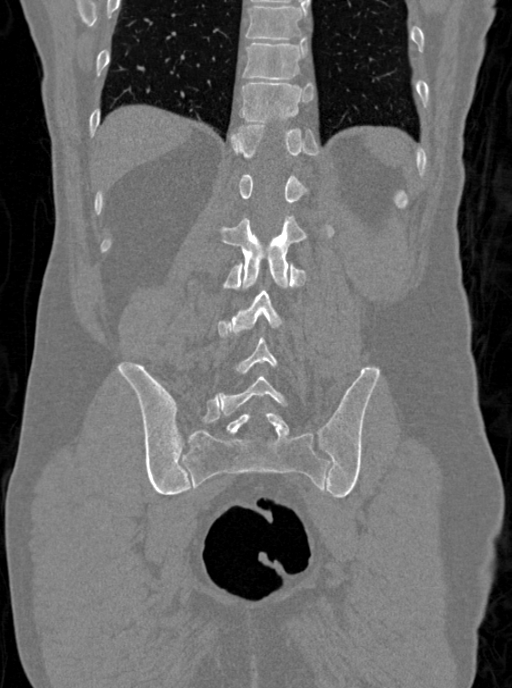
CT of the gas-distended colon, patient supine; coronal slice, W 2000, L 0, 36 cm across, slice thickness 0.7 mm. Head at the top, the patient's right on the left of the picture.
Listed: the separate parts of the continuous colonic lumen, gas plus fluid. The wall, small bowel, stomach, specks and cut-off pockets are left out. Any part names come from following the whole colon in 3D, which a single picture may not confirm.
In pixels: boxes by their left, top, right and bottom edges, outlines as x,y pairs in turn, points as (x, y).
One piece of colon lumen.
1. Rectum near the sigmoid colon, across the midline: (l=203, t=498, r=309, b=600); 3.8 cm wide; gas only.